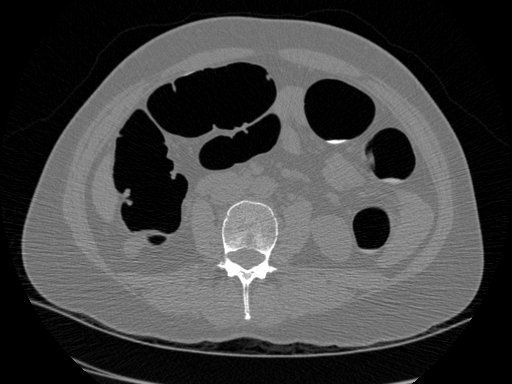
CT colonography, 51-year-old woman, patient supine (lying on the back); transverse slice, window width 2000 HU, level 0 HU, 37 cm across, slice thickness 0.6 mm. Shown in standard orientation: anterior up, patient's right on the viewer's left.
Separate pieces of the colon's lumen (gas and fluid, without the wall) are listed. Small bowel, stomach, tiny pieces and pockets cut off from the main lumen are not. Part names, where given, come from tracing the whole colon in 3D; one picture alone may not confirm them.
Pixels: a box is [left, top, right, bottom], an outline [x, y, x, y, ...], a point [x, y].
Height: about 5 cm above the top of the iliac crests. 5 separate pieces of colon lumen.
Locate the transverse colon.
On the patient's right, [147, 63, 275, 136], 4.3 cm wide, gas-filled, no fluid; on the patient's left, [305, 79, 374, 143], 4.2 cm wide, under 5% fluid, contrast-tagged, about 780 HU, up to 4 mm deep, fluid at [326, 139, 346, 143]; on the patient's left, [366, 128, 414, 182], 2.9 cm wide, about 5% fluid, tagged bright, near 280 HU, up to 4 mm deep, fluid at [381, 177, 402, 182].
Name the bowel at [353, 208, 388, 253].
Descending colon, 2.6 cm wide, 5% of it is fluid, tagged bright, near 220 HU, up to 5 mm deep, fluid at [361, 247, 376, 253].
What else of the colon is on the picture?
Hepatic flexure, on the patient's right, [114, 110, 187, 232], 3.7 cm wide, gas-filled, no fluid.